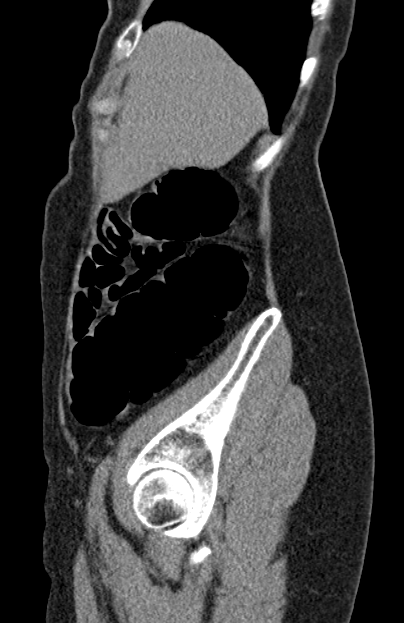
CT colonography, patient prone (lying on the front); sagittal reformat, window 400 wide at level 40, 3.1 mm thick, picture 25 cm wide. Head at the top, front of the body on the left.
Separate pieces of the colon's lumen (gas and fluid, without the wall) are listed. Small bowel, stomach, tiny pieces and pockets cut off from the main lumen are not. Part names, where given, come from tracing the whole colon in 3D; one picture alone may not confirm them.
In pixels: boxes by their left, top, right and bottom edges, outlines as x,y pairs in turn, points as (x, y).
The plane lies 9 cm right of the midline. The open lumen of the colon shows in 2 places.
| Part | Place | Width | Content |
| --- | --- | --- | --- |
| stretch from the ascending colon to the cecum | outline (210,246,230,249,245,272,243,291,235,305,229,307,221,300,224,314,210,315,219,321,214,337,188,356,172,348,170,351,183,365,159,388,149,387,149,396,143,401,134,401,129,387,127,397,119,397,123,403,120,410,100,421,81,420,69,403,73,395,68,387,68,372,74,367,68,360,69,354,86,338,95,342,97,327,106,317,110,320,116,316,124,299,141,294,151,283,168,288,166,272,180,261,195,264,198,251) | 4.7 cm | a little fluid, up to 6 mm deep, fluid at (l=68, t=353, r=73, b=364) and (l=68, t=370, r=76, b=385) |
| right colic (hepatic) flexure | (l=128, t=169, r=235, b=238) | 3.6 cm | a trace of fluid |